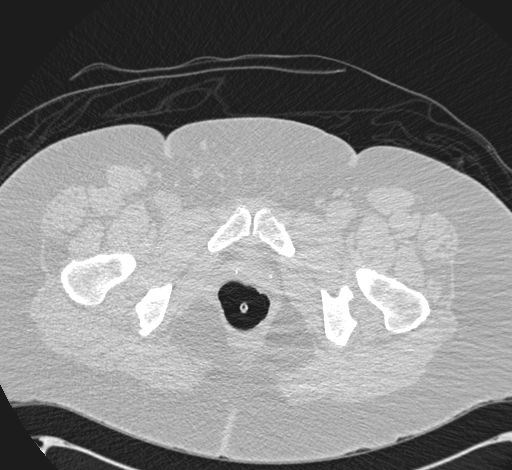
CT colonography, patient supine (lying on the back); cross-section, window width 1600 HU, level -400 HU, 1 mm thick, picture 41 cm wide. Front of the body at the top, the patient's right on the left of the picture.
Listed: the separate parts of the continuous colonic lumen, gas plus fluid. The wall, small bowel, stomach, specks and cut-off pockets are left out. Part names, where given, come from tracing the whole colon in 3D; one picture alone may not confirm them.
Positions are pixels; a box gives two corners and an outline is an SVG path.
The slice lies about 16 cm below the top of the iliac crests. Colon lumen: one piece.
Rectum, near the midline, at outline M231 282L248 287V289L253 288L268 300L269 303L264 317L252 327L244 329L234 326L225 315L218 294L225 284Z: 3.1 cm wide, filled with gas.